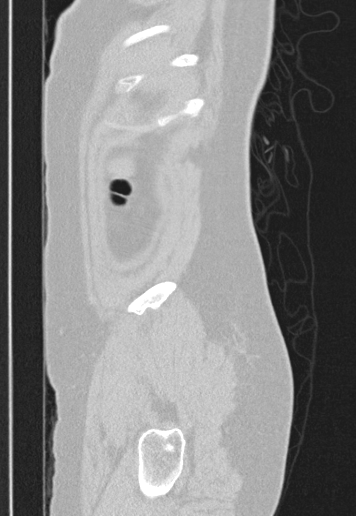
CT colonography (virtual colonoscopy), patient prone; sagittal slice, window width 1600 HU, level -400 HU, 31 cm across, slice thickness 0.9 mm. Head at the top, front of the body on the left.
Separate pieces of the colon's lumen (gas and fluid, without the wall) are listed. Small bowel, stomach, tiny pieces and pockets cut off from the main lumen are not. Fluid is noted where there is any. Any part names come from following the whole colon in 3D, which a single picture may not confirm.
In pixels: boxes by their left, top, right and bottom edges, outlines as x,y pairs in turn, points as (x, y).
The plane lies 14 cm right of the midline. The open lumen of the colon shows in 2 places.
Transverse colon at (l=111, t=180, r=130, b=194): 1.1 cm wide. Transverse colon at (l=112, t=195, r=124, b=204): 0.7 cm wide.